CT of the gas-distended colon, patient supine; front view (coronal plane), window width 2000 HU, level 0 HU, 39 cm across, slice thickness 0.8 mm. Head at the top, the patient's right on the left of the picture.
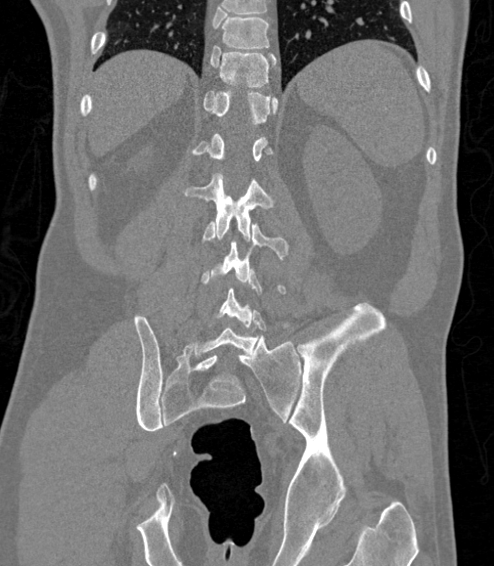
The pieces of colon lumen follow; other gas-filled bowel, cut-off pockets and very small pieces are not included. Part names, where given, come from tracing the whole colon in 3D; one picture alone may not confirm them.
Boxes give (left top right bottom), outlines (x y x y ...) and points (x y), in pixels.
One piece of colon lumen.
1. Rectum: (190 419 263 546); 4.4 cm wide; gas, with bright residue at its wall.